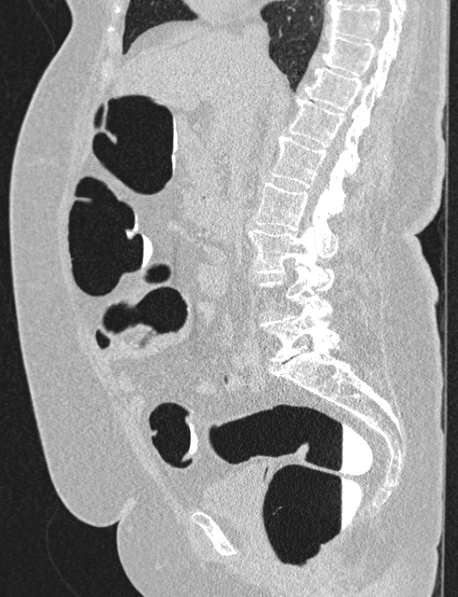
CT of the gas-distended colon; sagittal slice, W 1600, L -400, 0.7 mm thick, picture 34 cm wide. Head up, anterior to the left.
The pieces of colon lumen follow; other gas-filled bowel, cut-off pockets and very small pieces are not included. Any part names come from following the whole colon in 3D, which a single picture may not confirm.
Positions are pixels; a box gives two corners and an outline is an SVG path.
Position: supine (lying on the back), as the fluid layers on the back side.
The plane lies 2 cm right of the midline. 8 separate pieces of colon lumen.
Colonic loop at x1=69 y1=177 x2=151 y2=295: 4.4 cm wide, fluid fills about 5%, tagged (1030 HU), up to 8 mm deep, fluid at x1=125 y1=224 x2=137 y2=235 and x1=141 y1=236 x2=151 y2=265. Colonic loop at x1=93 y1=96 x2=176 y2=193: 4.5 cm wide, a little fluid, tagged bright, near 650 HU, up to 4 mm deep, fluid at x1=171 y1=143 x2=176 y2=165. Colonic loop at x1=95 y1=107 x2=102 y2=125: 0.4 cm wide, no fluid. Colonic loop at outline M161 288L176 290L186 306L184 321L178 329L158 332L151 324L142 321L128 324L117 332L106 328L104 317L109 308L119 304L125 305L126 309L134 308L148 293Z: 3.0 cm wide, gas-filled, no fluid. Colonic loop at x1=146 y1=265 x2=169 y2=281: 1.2 cm wide, no fluid. Colonic loop at x1=150 y1=403 x2=197 y2=467: 2.7 cm wide, fluid fills about 10%, tagged (970 HU), up to 9 mm deep, fluid at x1=186 y1=424 x2=197 y2=455. Colonic loop at outline M279 405L312 408L360 435L371 453L368 469L340 471L308 461L307 441L294 452L277 456L256 454L238 462H229L217 453L210 439L213 427L217 429Z: 3.4 cm wide, fluid fills about 15%, tagged bright, near 900 HU, up to 25 mm deep, fluid at x1=338 y1=425 x2=371 y2=471. Colonic loop at x1=263 y1=464 x2=361 y2=564: 5.8 cm wide, about 10% fluid, contrast-tagged, about 800 HU, up to 18 mm deep, fluid at x1=338 y1=477 x2=361 y2=533.